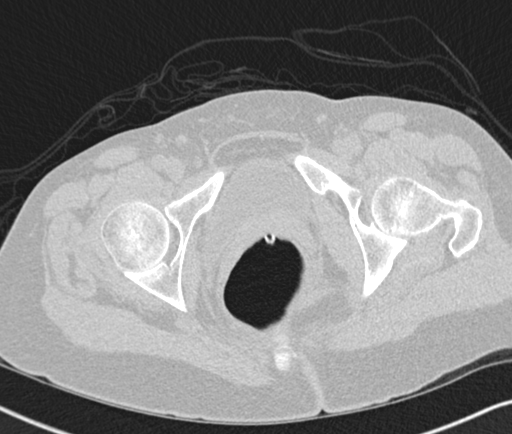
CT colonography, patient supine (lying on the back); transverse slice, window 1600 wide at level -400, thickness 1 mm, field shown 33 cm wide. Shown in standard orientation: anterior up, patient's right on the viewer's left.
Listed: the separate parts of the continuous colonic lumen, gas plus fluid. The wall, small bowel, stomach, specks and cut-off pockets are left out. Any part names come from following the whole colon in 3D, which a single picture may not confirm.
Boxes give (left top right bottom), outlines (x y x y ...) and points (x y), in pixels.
The slice lies about 14 cm below the iliac crests. The open lumen of the colon shows in one place.
1. Colon, near the midline: (224 238 301 327); 4.1 cm wide; filled with gas.
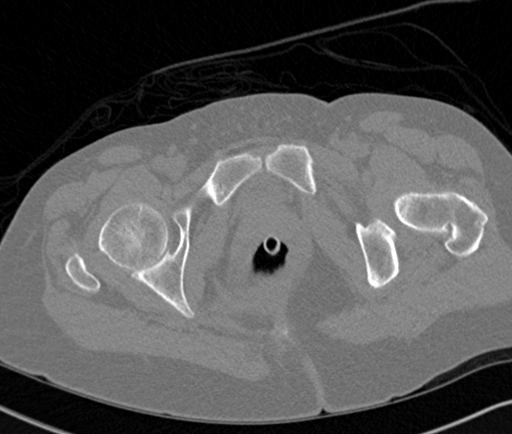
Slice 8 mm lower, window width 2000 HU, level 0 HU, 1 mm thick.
The open lumen of the colon shows in one place.
1. Colon, near the midline: outline (262 244 263 249 270 256 275 256 278 254 281 249 281 244 283 244 286 248 283 262 279 263 271 271 267 268 255 269 255 254); 1.1 cm wide; gas, with bright residue at its wall.